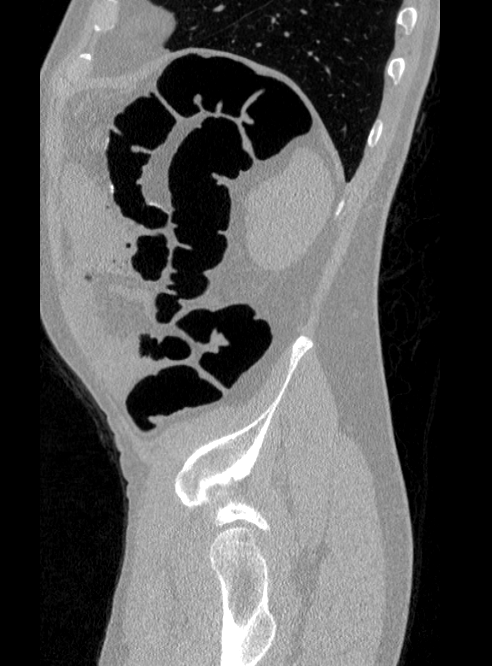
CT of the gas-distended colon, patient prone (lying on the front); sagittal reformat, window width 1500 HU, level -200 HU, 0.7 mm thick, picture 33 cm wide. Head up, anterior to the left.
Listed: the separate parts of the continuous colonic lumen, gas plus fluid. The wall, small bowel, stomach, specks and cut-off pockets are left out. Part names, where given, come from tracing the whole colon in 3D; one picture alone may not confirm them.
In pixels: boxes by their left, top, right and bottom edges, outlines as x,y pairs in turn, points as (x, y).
The plane lies 11 cm left of the midline. Colon lumen: 5 pieces.
1. Left colic (splenic) flexure running into the transverse colon: outline (151,93,175,121,160,144,153,148,132,144,129,151,149,155,134,182,140,185,144,202,141,206,158,208,167,216,165,223,155,228,124,215,115,200,118,190,110,177,107,152,111,131,122,137,124,134,115,123,118,114,123,114,140,98,151,98); 3.1 cm wide; gas-filled, no fluid.
2. Sigmoid-descending junction: outline (183,365,191,367,200,379,220,391,219,398,202,404,186,405,168,414,149,414,146,419,153,427,139,427,128,410,128,396,143,379,155,377,170,367); 2.7 cm wide; gas-filled, no fluid.
3. Descending colon: outline (209,117,225,118,236,125,240,146,251,163,247,169,239,169,235,177,210,173,219,187,227,189,229,199,226,228,216,230,217,235,225,238,224,250,216,264,201,272,206,278,202,292,191,298,179,296,175,300,178,310,169,321,161,322,157,318,158,296,178,294,168,287,176,283,172,273,178,272,172,263,174,251,177,247,193,250,188,243,180,242,175,233,178,224,172,222,176,208,172,203,169,170,185,138,200,129); 3.6 cm wide; filled with gas.
4. Descending colon running into the left colic (splenic) flexure: outline (189,54,238,61,258,76,285,84,308,111,308,130,293,136,269,157,258,158,243,122,255,123,247,108,264,88,248,96,238,116,223,112,221,99,214,111,205,109,200,93,192,98,199,110,181,115,161,94,158,81,172,61); 3.4 cm wide; gas only.
5. Descending colon near the sigmoid colon: outline (236,305,249,307,253,320,263,320,267,324,270,341,259,357,227,387,200,363,203,354,217,354,220,347,230,345,223,332,214,327,208,341,203,342,195,340,177,323,192,311,213,313); 2.5 cm wide; gas-filled, no fluid.